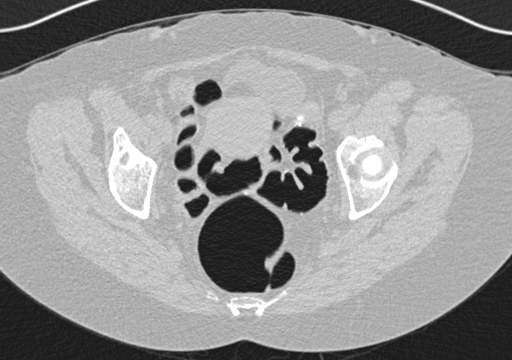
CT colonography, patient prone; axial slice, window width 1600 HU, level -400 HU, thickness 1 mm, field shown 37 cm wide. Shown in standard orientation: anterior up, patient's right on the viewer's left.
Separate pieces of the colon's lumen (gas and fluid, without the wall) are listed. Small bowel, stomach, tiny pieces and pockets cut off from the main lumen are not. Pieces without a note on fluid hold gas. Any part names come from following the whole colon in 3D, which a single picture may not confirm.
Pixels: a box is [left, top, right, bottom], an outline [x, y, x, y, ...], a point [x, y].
Height: about 12 cm below the top of the iliac crests. The open lumen of the colon shows in 2 places.
| Part | Side | Place | Width |
| --- | --- | --- | --- |
| rectum near the sigmoid colon | near the midline | [198, 196, 294, 291] | 5.0 cm |
| sigmoid colon | on the patient's left | outline [295, 128, 314, 132, 314, 138, 307, 142, 307, 146, 321, 151, 318, 161, 323, 163, 327, 177, 324, 195, 304, 211, 289, 209, 285, 201, 279, 206, 258, 193, 271, 172, 279, 172, 281, 182, 285, 180, 287, 173, 290, 174, 301, 191, 304, 185, 295, 170, 298, 168, 309, 176, 312, 174, 313, 170, 307, 161, 293, 159, 299, 152, 299, 147, 294, 145, 289, 151, 284, 141] | 1.6 cm |